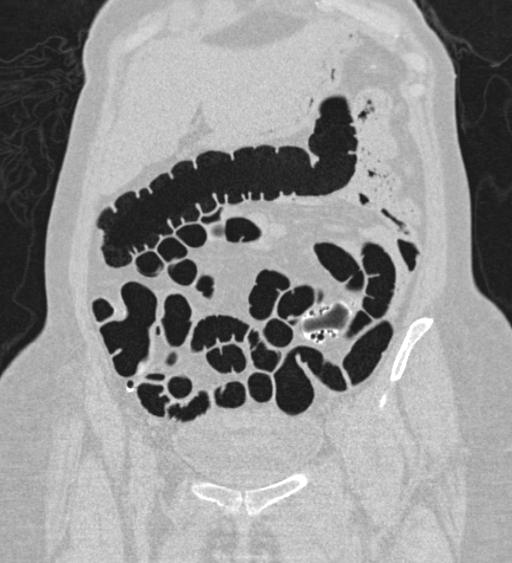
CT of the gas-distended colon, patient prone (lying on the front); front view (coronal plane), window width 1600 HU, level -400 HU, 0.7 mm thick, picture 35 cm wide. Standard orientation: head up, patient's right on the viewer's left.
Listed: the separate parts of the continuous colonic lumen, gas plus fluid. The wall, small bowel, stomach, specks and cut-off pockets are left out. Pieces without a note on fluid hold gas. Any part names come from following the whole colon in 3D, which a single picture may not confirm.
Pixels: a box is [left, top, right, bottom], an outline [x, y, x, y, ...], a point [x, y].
Colon lumen: 6 pieces.
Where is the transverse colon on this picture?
Across the midline, outline [336, 97, 345, 101, 356, 140, 354, 150, 346, 151, 355, 162, 344, 185, 323, 194, 280, 189, 272, 199, 261, 191, 252, 199, 248, 191, 236, 202, 229, 202, 227, 193, 220, 202, 212, 192, 210, 211, 196, 201, 195, 220, 181, 214, 175, 227, 168, 217, 172, 231, 158, 233, 152, 247, 144, 243, 138, 251, 132, 245, 124, 265, 106, 262, 99, 219, 108, 209, 118, 211, 121, 196, 132, 192, 139, 199, 142, 189, 152, 194, 157, 177, 167, 174, 172, 180, 172, 169, 184, 161, 196, 170, 197, 157, 208, 151, 233, 161, 243, 148, 265, 145, 278, 154, 295, 147, 314, 168, 320, 157, 309, 140, 322, 104], 3.1 cm wide.
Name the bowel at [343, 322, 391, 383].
Sigmoid colon near the descending colon, 1.9 cm wide.
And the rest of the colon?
Cecum, on the patient's right, [93, 299, 112, 321], 1.1 cm wide.
Cecum, on the patient's right, outline [128, 283, 136, 283, 149, 290, 155, 298, 155, 308, 154, 320, 147, 328, 147, 353, 138, 361, 133, 374, 122, 375, 116, 369, 113, 357, 123, 349, 118, 347, 110, 353, 100, 329, 111, 322, 122, 322, 129, 315, 122, 296, 123, 286], 2.2 cm wide.
Sigmoid colon, on the patient's left, outline [297, 347, 314, 349, 321, 355, 323, 365, 329, 363, 332, 367, 337, 367, 345, 388, 330, 387, 313, 372, 307, 361, 301, 359, 297, 351, 294, 360, 309, 381, 313, 395, 302, 411, 290, 413, 278, 405, 274, 375, 288, 354], 2.4 cm wide.
Sigmoid colon, on the patient's left, outline [341, 308, 347, 309, 348, 314, 342, 319, 337, 327, 330, 330, 323, 330, 320, 334, 322, 336, 321, 338, 319, 338, 316, 333, 313, 337, 305, 337, 303, 335, 302, 325, 308, 317, 320, 316, 326, 309], 1.4 cm wide, part gas, part fluid.